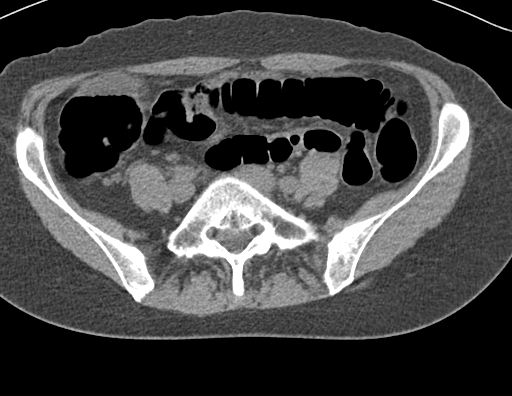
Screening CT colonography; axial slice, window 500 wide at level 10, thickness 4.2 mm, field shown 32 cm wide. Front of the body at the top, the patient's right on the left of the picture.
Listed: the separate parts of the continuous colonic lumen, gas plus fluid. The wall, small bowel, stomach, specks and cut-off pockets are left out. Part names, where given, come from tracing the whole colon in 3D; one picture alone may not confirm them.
Positions are pixels; a box gives two corners and an outline is an SVG path.
Position: prone (face down), as the fluid layers on the front side.
Level: about 3 cm below the top of the iliac crests. 4 separate pieces of colon lumen.
1. Ascending colon, on the patient's right: outline M109 71L134 79L145 92L140 101L133 102L140 119L139 132L137 135L135 117L125 120L123 132L127 133L129 144L123 149L116 147L109 134L102 135L99 142L105 150L116 154L115 161L79 174L70 168L68 159L82 164L81 155L66 150L61 143L64 132L72 133L71 126L61 122L62 115L77 98L75 92L86 75Z; 3.6 cm wide; 25% of it is fluid, untagged (10 HU), up to 19 mm deep, fluid at x1=75 y1=71 x2=145 y2=101.
2. Transverse colon, on the patient's left: x1=233 y1=79 x2=388 y2=128; 2.7 cm wide; filled with gas.
3. Transverse colon, near the midline: x1=248 y1=70 x2=264 y2=84; 0.7 cm wide; fluid-filled, almost no gas, untagged (20 HU).
4. Junction of the sigmoid and descending colon, on the patient's left: x1=377 y1=120 x2=415 y2=179; 2.3 cm wide; no fluid.